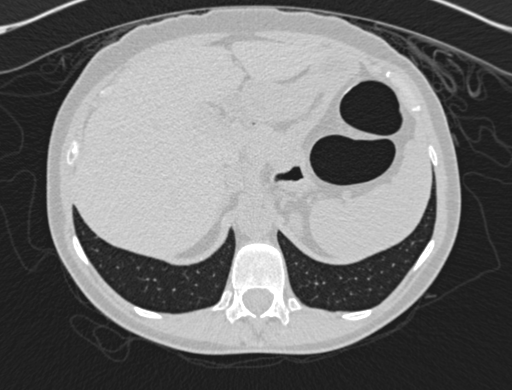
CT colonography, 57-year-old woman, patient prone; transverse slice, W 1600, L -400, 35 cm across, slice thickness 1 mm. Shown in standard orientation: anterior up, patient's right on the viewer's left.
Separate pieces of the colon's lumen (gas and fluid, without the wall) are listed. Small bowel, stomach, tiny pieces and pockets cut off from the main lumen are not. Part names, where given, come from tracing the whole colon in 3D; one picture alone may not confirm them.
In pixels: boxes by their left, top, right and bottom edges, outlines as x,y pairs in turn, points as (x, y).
The slice lies about 14 cm above the top of the iliac crests. The open lumen of the colon shows in 2 places.
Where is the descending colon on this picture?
On the patient's left, (l=310, t=135, r=394, b=184), 3.2 cm wide, filled with gas.
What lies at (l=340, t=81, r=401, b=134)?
Splenic flexure, 3.4 cm wide, gas only.
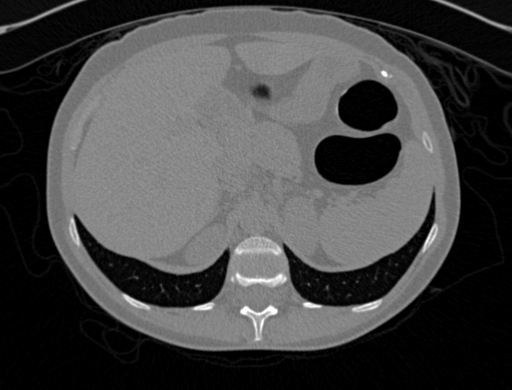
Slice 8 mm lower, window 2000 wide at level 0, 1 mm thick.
The open lumen of the colon shows in 2 places.
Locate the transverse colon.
On the patient's left, (l=339, t=80, r=396, b=130), 3.3 cm wide, filled with gas.
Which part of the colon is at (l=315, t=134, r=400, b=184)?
Descending colon near the splenic flexure, 3.2 cm wide, no fluid.
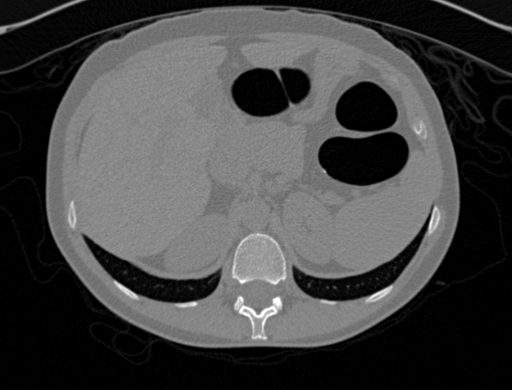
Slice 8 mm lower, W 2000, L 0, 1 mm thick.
Colon lumen: 3 pieces.
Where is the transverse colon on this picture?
Near the midline, (l=232, t=69, r=309, b=115), 3.1 cm wide, filled with gas; on the patient's left, (l=336, t=82, r=396, b=130), 3.2 cm wide, gas only.
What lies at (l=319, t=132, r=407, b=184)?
Descending colon near the splenic flexure, 3.1 cm wide, filled with gas.